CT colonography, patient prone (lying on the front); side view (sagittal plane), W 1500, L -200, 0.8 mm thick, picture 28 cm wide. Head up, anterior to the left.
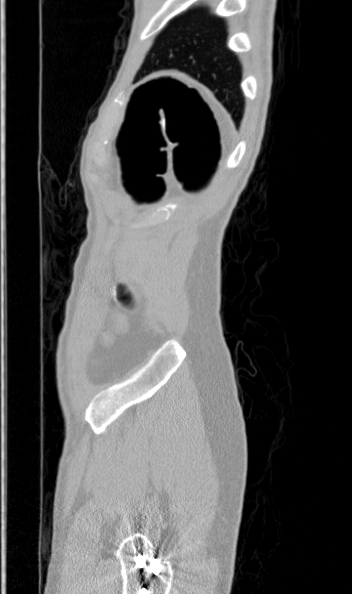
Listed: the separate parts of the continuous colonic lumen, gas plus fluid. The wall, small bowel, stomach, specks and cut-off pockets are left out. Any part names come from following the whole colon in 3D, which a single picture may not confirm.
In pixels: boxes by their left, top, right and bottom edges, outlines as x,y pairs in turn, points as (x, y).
The plane lies 12 cm left of the midline. One piece of colon lumen.
1. Stretch from the descending colon to the transverse colon: (l=116, t=78, r=220, b=202); 3.7 cm wide; gas-filled, no fluid.